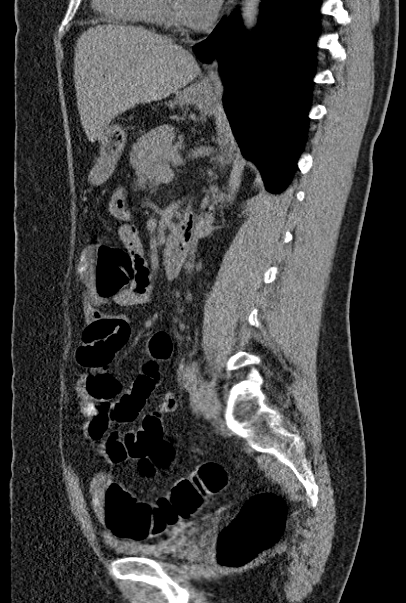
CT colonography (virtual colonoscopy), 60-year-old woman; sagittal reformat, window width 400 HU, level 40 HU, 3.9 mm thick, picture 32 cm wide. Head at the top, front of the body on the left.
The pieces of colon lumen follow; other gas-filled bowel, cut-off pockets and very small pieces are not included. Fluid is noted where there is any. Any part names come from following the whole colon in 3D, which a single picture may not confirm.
In pixels: boxes by their left, top, right and bottom edges, outlines as x,y pairs in turn, points as (x, y).
The fluid lies against the front wall of the bowel, so the patient is prone.
The plane lies 3 cm left of the midline. 8 separate pieces of colon lumen.
Transverse colon at (l=78, t=247, r=127, b=295): 2.8 cm wide, 40% of it is fluid, untagged (30 HU), up to 17 mm deep, fluid at (l=78, t=248, r=99, b=289). Sigmoid colon at outline (100,474,109,476,106,489,115,484,128,494,128,497,134,501,132,502,134,506,145,505,148,508,147,526,141,538,116,533,98,516,91,502,90,492,93,481): 2.8 cm wide, about 30% fluid, untagged (50 HU), up to 16 mm deep, fluid at (l=90, t=474, r=109, b=520). Cecum at (l=153, t=448, r=169, b=464): 0.9 cm wide. Sigmoid colon at (l=155, t=511, r=163, b=531): 0.6 cm wide. Sigmoid colon at (l=160, t=500, r=175, b=522): 0.7 cm wide. Sigmoid colon at outline (183,481,186,481,190,485,199,498,198,504,187,512,186,516,183,516,181,514,173,500,175,495,173,491,174,488,177,487): 1.8 cm wide. Sigmoid colon at (l=200, t=464, r=225, b=490): 1.5 cm wide. Rectum at outline (261,496,271,496,283,506,279,533,273,541,254,551,244,561,236,564,220,562,221,535,232,527,250,501): 3.3 cm wide.